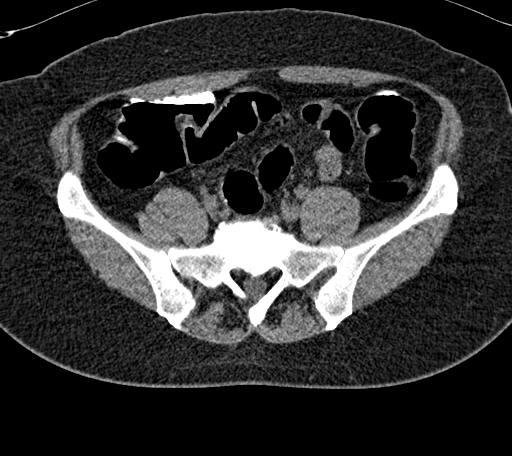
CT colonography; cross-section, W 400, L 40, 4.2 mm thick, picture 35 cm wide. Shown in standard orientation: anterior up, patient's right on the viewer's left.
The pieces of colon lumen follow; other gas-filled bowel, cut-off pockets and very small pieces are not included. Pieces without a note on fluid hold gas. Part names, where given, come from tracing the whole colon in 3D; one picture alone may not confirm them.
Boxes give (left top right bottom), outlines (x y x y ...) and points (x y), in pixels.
Patient prone: fluid settles along the anterior wall.
The slice lies about 3 cm below the top of the iliac crests. Colon lumen: 5 pieces.
1. Ascending colon near the cecum, on the patient's right: outline (113 144 120 146 131 155 136 155 155 168 157 171 156 176 143 185 136 186 116 182 107 174 100 163 99 157 102 151); 2.1 cm wide.
2. Cecum near the ascending colon, on the patient's right: outline (206 92 211 94 212 108 203 122 199 123 192 112 186 111 177 111 171 118 170 123 180 141 184 160 178 166 165 169 143 144 121 129 128 121 123 111 133 105 133 99 196 98); 3.0 cm wide; fluid fills about 15%, tagged bright, near 830 HU, fluid at (132 92 211 106).
3. Sigmoid colon, near the midline: (225 173 260 210); 2.0 cm wide.
4. Junction of the sigmoid and descending colon, on the patient's left: (359 92 414 177); 2.7 cm wide; under 5% fluid, contrast-tagged, about 360 HU, up to 4 mm deep, fluid at (380 92 394 97).
5. Junction of the sigmoid and descending colon, on the patient's left: (371 184 404 198); 0.9 cm wide.